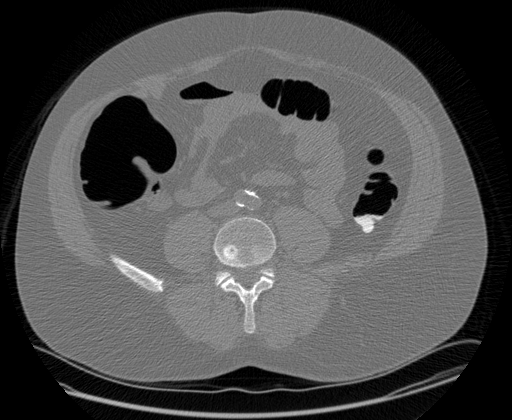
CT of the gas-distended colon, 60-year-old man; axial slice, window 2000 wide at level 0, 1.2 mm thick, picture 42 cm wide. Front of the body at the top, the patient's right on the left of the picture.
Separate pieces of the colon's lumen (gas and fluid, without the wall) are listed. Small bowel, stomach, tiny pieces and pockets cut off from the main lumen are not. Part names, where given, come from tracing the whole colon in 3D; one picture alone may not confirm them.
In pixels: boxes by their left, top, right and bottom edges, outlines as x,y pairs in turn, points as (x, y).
Position: supine, as the fluid layers on the posterior side.
Level: at the iliac crests. The open lumen of the colon shows in 4 places.
1. Cecum near the ascending colon, on the patient's right: (l=81, t=96, r=175, b=207); 4.6 cm wide; gas only.
2. Transverse colon, on the patient's left: (l=261, t=79, r=328, b=120); 2.4 cm wide; no fluid.
3. Descending colon near the sigmoid colon, on the patient's left: outline (375,173,387,175,389,178,387,181,396,188,396,197,392,197,389,200,388,208,382,213,382,217,374,223,373,229,365,233,355,220,354,209,361,194,366,196,373,193,374,188,365,188,367,183,381,181,380,178,370,178); 2.2 cm wide; about 25% fluid, tagged bright, near 660 HU, up to 17 mm deep, fluid at (l=355, t=213, r=382, b=233).
4. Descending colon, on the patient's left: (l=368, t=150, r=382, b=163); 1.1 cm wide; filled with gas.